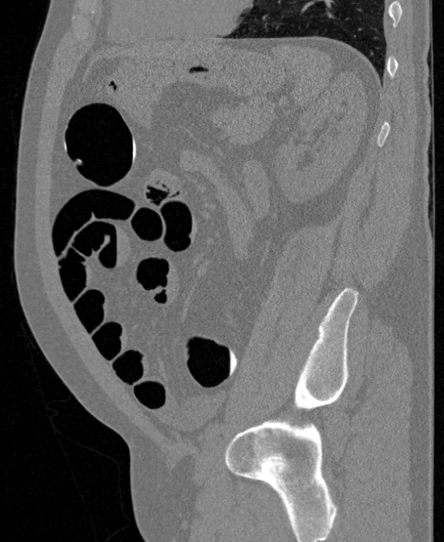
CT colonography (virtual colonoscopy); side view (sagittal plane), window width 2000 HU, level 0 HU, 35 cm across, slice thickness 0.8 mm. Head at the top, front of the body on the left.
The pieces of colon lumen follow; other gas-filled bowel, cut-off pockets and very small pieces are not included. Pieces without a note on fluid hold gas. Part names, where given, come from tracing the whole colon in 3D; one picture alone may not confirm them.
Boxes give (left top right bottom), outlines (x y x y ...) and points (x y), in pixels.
Position: supine (lying on the back), as the fluid layers on the posterior side.
The plane lies 6 cm left of the midline. The open lumen of the colon shows in 2 places.
1. Transverse colon: (66 103 135 185); 4.6 cm wide.
2. Sigmoid colon: (187 337 236 386); 3.2 cm wide; about 10% fluid, tagged bright, near 940 HU, up to 6 mm deep, fluid at (229 350 236 373).